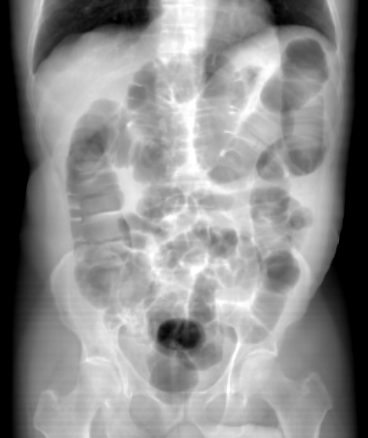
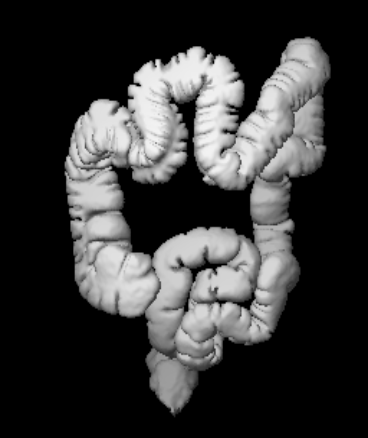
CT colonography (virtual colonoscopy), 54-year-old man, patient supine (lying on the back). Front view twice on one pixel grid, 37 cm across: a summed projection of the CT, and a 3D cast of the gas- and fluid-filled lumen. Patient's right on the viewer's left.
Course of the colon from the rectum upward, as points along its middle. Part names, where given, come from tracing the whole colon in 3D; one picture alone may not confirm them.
Positions are pixels; a box gives two corners and an outline is an SVG path.
Rectum: (x=175, y=415), (x=169, y=377), (x=167, y=350), (x=176, y=335).
Upper rectum or lowest sigmoid colon: (x=176, y=335), (x=186, y=328), (x=172, y=343).
Sigmoid colon: (x=172, y=343), (x=170, y=318), (x=171, y=290), (x=172, y=254), (x=209, y=244), (x=245, y=251), (x=244, y=281), (x=211, y=285), (x=199, y=302), (x=205, y=335), (x=203, y=357), (x=197, y=334), (x=228, y=320), (x=257, y=332), (x=270, y=300), (x=277, y=267).
Sigmoid-descending junction: (x=277, y=267), (x=284, y=279), (x=280, y=252), (x=278, y=233).
Descending colon: (x=278, y=233), (x=271, y=198), (x=270, y=170), (x=295, y=157), (x=310, y=146), (x=304, y=108), (x=309, y=84), (x=305, y=65).
Splenic flexure: (x=305, y=65), (x=307, y=54), (x=304, y=80), (x=290, y=90).
Transverse colon: (x=290, y=90), (x=277, y=113), (x=257, y=146), (x=235, y=175), (x=210, y=156), (x=214, y=116), (x=215, y=80), (x=179, y=80), (x=151, y=102), (x=166, y=137), (x=147, y=160), (x=136, y=148).
Hepatic flexure: (x=136, y=148), (x=106, y=129), (x=88, y=152).
Ascending colon: (x=88, y=152), (x=87, y=185), (x=93, y=223).
Cecum-ascending junction: (x=93, y=223), (x=101, y=260).
Cecum: (x=101, y=260), (x=116, y=283), (x=126, y=282).
Length along the centre, lowest rectum to cecum: 192 cm. Lumen volume: 2,000 mL gas, 160 mL fluid. The largest share of the fluid, 50 mL, is in the descending colon. The lumen is widest in the cecum (4.4 cm). The splenic flexure is 18 cm and the hepatic flexure 10 cm above the iliac crests.